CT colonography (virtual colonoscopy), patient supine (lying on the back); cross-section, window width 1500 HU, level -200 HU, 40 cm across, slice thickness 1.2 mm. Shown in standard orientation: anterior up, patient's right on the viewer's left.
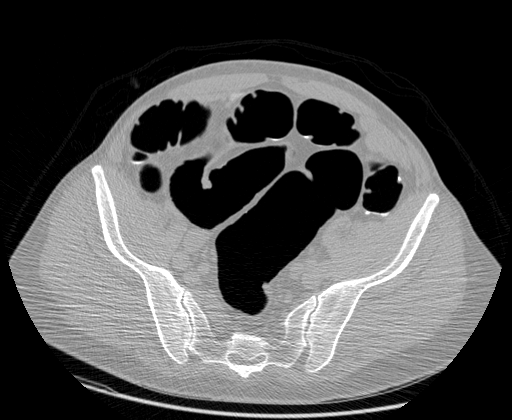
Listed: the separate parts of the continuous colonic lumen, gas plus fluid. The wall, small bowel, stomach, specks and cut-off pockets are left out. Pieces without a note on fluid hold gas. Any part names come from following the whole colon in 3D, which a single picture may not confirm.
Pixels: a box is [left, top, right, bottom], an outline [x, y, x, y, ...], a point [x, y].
Height: about 8 cm below the top of the iliac crests. The open lumen of the colon shows in 7 places.
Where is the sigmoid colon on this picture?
On the patient's right, outline [266, 147, 285, 148, 282, 169, 222, 221, 211, 228, 202, 227, 176, 206, 170, 190, 171, 177, 186, 161, 206, 160, 200, 177, 201, 188, 205, 190, 213, 185, 209, 178, 213, 170, 221, 169, 247, 151], 3.3 cm wide; sigmoid colon near the rectum, across the midline, outline [331, 150, 349, 151, 359, 160, 362, 176, 355, 202, 346, 209, 336, 207, 297, 255, 262, 282, 260, 291, 265, 302, 259, 311, 251, 314, 232, 306, 219, 285, 217, 237, 255, 206, 285, 174, 300, 172, 312, 181, 313, 174, 306, 162, 315, 153], 5.2 cm wide; near the midline, [227, 90, 292, 142], 3.5 cm wide; on the patient's left, [297, 99, 358, 145], 2.7 cm wide; on the patient's left, [363, 166, 401, 212], 2.1 cm wide, gas-filled; some tagged residue lies along the wall.
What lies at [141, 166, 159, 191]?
Cecum-ascending junction, 1.4 cm wide.
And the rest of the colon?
Cecum, on the patient's right, [131, 100, 208, 151], 2.9 cm wide.